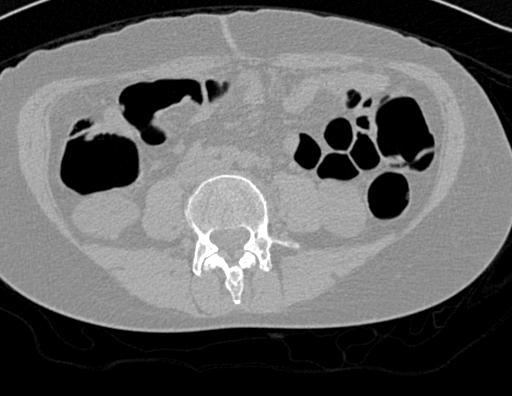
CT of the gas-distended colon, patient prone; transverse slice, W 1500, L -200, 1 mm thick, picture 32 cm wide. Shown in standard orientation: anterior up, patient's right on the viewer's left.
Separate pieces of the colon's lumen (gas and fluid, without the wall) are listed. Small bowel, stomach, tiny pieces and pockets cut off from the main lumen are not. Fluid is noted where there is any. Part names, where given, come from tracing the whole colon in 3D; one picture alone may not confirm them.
In pixels: boxes by their left, top, right and bottom edges, outlines as x,y pairs in turn, points as (x, y).
The slice lies about 1 cm above the iliac crests. 5 separate pieces of colon lumen.
| Part | Side | Place | Width |
| --- | --- | --- | --- |
| ascending colon | on the patient's right | (l=61, t=134, r=137, b=193) | 3.2 cm |
| transverse colon near the hepatic flexure | on the patient's right | outline (159,80,193,80,199,85,201,101,186,93,178,101,155,110,148,125,162,133,164,139,151,144,143,139,141,131,125,117,125,105,120,102,120,96,127,87) | 2.1 cm |
| transverse colon | near the midline | (l=206, t=81, r=218, b=99) | 0.6 cm |
| descending colon | on the patient's left | (l=368, t=173, r=407, b=217) | 2.2 cm |
| transverse colon | on the patient's left | (l=376, t=98, r=433, b=169) | 3.0 cm |